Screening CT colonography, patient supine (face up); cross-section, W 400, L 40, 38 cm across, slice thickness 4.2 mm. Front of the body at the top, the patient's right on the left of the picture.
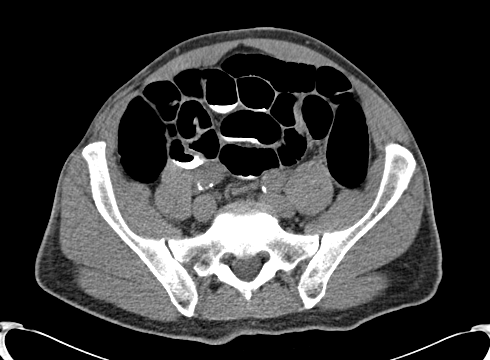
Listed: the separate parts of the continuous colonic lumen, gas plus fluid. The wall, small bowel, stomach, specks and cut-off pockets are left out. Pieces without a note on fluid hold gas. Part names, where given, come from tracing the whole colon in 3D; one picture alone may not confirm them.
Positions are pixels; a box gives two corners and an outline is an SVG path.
Level: about 5 cm below the top of the iliac crests. Colon lumen: 2 pieces.
Cecum, on the patient's right, at x1=120 y1=99 x2=164 y2=179: 3.4 cm wide. Junction of the sigmoid and descending colon, on the patient's left, at x1=327 y1=104 x2=367 y2=184: 3.1 cm wide.